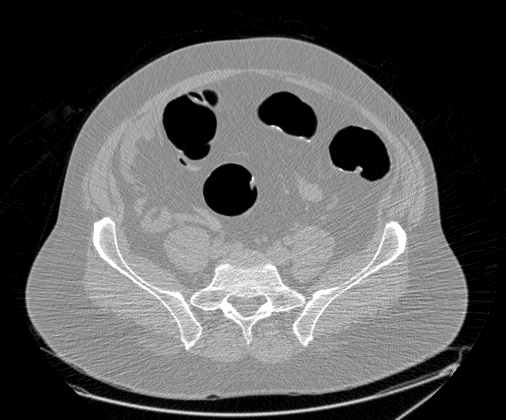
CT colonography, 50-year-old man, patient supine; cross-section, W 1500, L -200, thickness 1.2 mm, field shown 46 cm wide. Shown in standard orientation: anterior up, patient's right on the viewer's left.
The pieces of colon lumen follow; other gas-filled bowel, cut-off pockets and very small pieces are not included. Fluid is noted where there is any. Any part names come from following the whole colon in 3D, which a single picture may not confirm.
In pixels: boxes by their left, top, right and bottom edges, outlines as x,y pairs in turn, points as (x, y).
The slice lies about 4 cm below the top of the iliac crests. 5 separate pieces of colon lumen.
1. Sigmoid colon, on the patient's right: (l=163, t=95, r=215, b=158); 4.2 cm wide.
2. Sigmoid colon, on the patient's right: (l=203, t=91, r=216, b=104); 0.9 cm wide.
3. Sigmoid colon, near the midline: (l=203, t=164, r=256, b=215); 4.1 cm wide.
4. Sigmoid colon, on the patient's left: (l=259, t=92, r=315, b=137); 3.1 cm wide; gas, with bright residue at its wall.
5. Sigmoid colon, on the patient's left: (l=329, t=126, r=389, b=180); 3.5 cm wide.
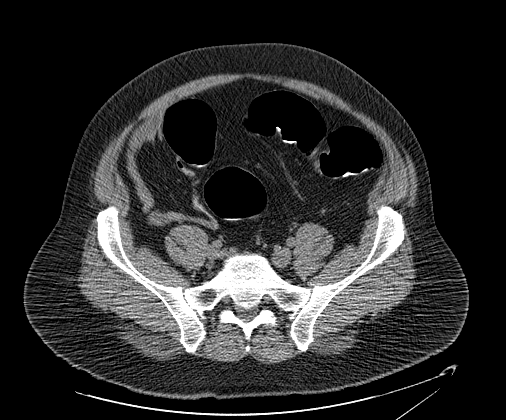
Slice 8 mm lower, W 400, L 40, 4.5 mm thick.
The open lumen of the colon shows in 4 places.
1. Sigmoid colon, on the patient's right: (l=164, t=101, r=215, b=162); 4.5 cm wide.
2. Sigmoid colon near the rectum, near the midline: (l=205, t=168, r=263, b=217); 4.3 cm wide.
3. Sigmoid colon, on the patient's left: (l=250, t=92, r=323, b=149); 3.6 cm wide; gas-filled; some tagged residue lies along the wall.
4. Sigmoid colon, on the patient's left: (l=321, t=127, r=379, b=175); 3.8 cm wide; under 5% fluid, tagged (280 HU), up to 6 mm deep, fluid at (l=343, t=170, r=354, b=175).
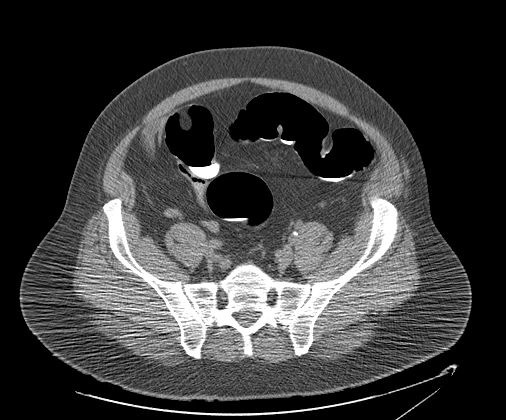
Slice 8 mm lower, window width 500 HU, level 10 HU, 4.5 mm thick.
The open lumen of the colon shows in 3 places.
1. Sigmoid colon, on the patient's right: outline (193,106,206,110,211,120,210,133,213,149,209,163,214,165,214,174,209,177,194,173,189,165,170,149,166,140,167,124,173,116,176,117,176,124,180,131,185,133,193,128); 3.1 cm wide; about 10% fluid, tagged bright, near 1230 HU, up to 14 mm deep, fluid at (l=189, t=163, r=214, b=177).
2. Sigmoid colon near the rectum, near the midline: (l=207, t=173, r=271, b=222); 4.0 cm wide; gas-filled; some tagged residue lies along the wall.
3. Sigmoid colon, on the patient's left: outline (267,94,294,96,321,116,327,128,319,142,320,159,333,149,335,132,348,129,362,137,370,157,360,168,353,167,343,179,331,181,313,172,295,148,295,139,282,137,284,126,280,122,273,137,237,136,233,129,241,111,246,113,253,100); 3.3 cm wide; a little fluid, contrast-tagged, about 720 HU, up to 6 mm deep, fluid at (l=325, t=176, r=345, b=181).